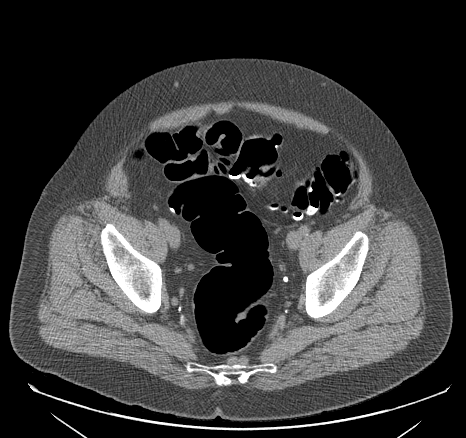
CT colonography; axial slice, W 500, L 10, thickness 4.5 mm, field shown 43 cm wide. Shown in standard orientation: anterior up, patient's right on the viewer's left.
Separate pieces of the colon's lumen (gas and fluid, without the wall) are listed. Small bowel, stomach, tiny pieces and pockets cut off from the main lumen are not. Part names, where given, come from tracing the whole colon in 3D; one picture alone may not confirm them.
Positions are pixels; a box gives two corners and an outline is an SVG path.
Position: supine (face up), as the fluid layers on the back side.
Height: about 12 cm below the top of the iliac crests. The open lumen of the colon shows in 5 places.
| Part | Side | Place | Width | Content |
| --- | --- | --- | --- | --- |
| stretch from the rectum to the sigmoid colon | near the midline | outline M209 177L224 178L234 185L236 191L232 195L240 196L245 204L235 212L237 215L248 212L257 218L266 236V259L271 267L267 288L241 308L236 307L232 316L238 326L253 309L261 308L262 324L243 345L223 352L210 349L203 339L195 294L202 279L214 268H231L233 262L219 261L217 255L225 252L223 247L210 251L198 242L192 223L201 217L199 213L187 219L183 215L184 201L177 211L170 205L182 185Z | 4.0 cm | no fluid |
| sigmoid colon | near the midline | outline M278 137H280L279 143L277 142L273 146L276 153L274 159L260 161L250 183L242 179H232L229 177L231 170L241 154L245 142L254 140L256 142L262 141L264 143H269L277 140Z | 2.0 cm | 15% of it is fluid, tagged bright, near 690 HU, fluid at x1=229 y1=170 x2=251 y2=183 |
| sigmoid colon | on the patient's left | x1=293 y1=189 x2=306 y2=207 | 1.1 cm | gas-filled; some tagged residue lies along the wall |
| sigmoid colon | on the patient's left | outline M317 172L322 179L323 186L331 195V200L329 199L327 201L328 204L325 207L321 206V199L319 197L317 198L316 206L312 204L310 199V194L314 191L312 185L313 183L315 184L317 181L315 177Z | 1.1 cm | gas-filled; some tagged residue lies along the wall |
| sigmoid colon | on the patient's left | outline M329 156H337L338 161L340 162V167L342 169H347V183L344 190L340 186H338L336 188L337 191L326 177L325 170L322 167V164L325 159Z | 1.8 cm | no fluid |